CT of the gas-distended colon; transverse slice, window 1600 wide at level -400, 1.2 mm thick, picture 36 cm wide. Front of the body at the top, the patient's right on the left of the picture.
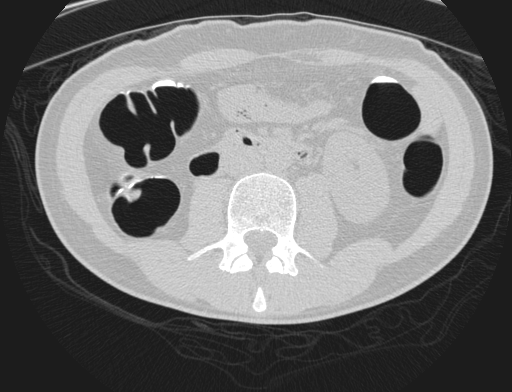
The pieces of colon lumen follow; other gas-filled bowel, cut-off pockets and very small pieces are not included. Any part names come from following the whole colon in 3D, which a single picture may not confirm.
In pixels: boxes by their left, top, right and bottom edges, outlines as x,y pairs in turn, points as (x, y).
The fluid lies against the anterior wall of the bowel, so the patient is prone (lying on the front).
Height: about 4 cm above the top of the iliac crests. 4 separate pieces of colon lumen.
| Part | Side | Place | Width | Content |
| --- | --- | --- | --- | --- |
| transverse colon | on the patient's right | outline (160,81,187,85,195,96,196,115,179,135,174,120,170,120,174,145,167,155,151,159,151,144,146,142,142,147,145,164,133,166,125,158,125,149,105,136,100,126,101,114,107,104,123,95,127,109,136,116,130,93,139,93,155,115,157,110,148,92,157,98,156,89,151,87) | 2.6 cm | 5% of it is fluid, tagged (870 HU), up to 6 mm deep, fluid at (l=151, t=81, r=188, b=88) |
| ascending colon near the hepatic flexure | on the patient's right | (l=112, t=179, r=179, b=236) | 2.6 cm | gas-filled; some tagged residue lies along the wall |
| transverse colon | on the patient's left | (l=363, t=76, r=419, b=139) | 3.7 cm | fluid fills about 5%, contrast-tagged, about 1180 HU, up to 6 mm deep, fluid at (l=372, t=76, r=396, b=83) |
| descending colon | on the patient's left | (l=403, t=141, r=441, b=196) | 2.6 cm | filled with gas |